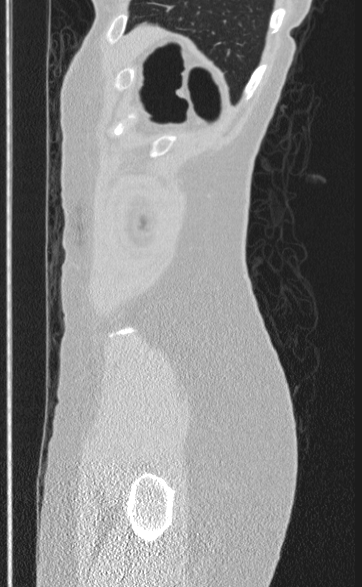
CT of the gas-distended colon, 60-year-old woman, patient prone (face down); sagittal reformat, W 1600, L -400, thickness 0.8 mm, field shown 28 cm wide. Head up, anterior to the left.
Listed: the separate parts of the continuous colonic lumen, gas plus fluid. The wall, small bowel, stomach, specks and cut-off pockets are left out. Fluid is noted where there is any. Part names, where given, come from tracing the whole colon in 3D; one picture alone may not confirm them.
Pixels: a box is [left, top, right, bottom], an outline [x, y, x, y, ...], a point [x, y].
The plane lies 13 cm left of the midline. 2 separate pieces of colon lumen.
1. Splenic flexure running into the transverse colon: [141, 44, 187, 122]; 2.8 cm wide.
2. Descending colon near the splenic flexure: [188, 68, 219, 120]; 2.1 cm wide.